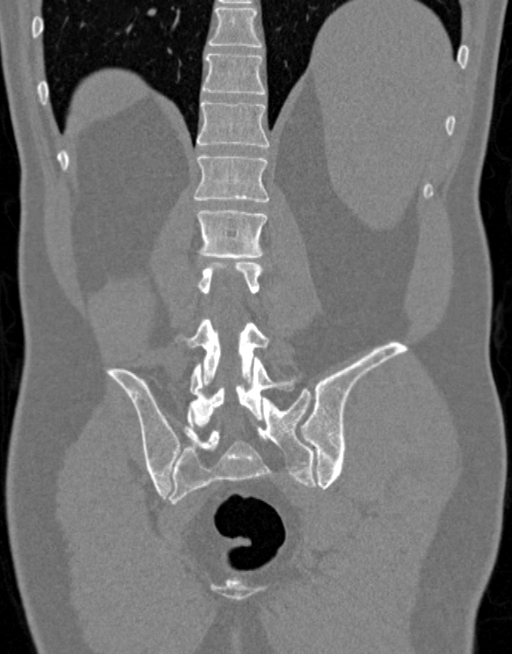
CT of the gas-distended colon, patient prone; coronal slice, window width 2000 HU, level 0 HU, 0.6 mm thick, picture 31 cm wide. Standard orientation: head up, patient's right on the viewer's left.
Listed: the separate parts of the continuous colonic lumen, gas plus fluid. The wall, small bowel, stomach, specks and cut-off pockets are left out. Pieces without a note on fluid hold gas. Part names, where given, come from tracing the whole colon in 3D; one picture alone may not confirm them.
Pixels: a box is [left, top, right, bottom], an outline [x, y, x, y, ...], a point [x, y].
One piece of colon lumen.
Colonic loop, near the midline, at [215, 494, 284, 568]: 2.4 cm wide.